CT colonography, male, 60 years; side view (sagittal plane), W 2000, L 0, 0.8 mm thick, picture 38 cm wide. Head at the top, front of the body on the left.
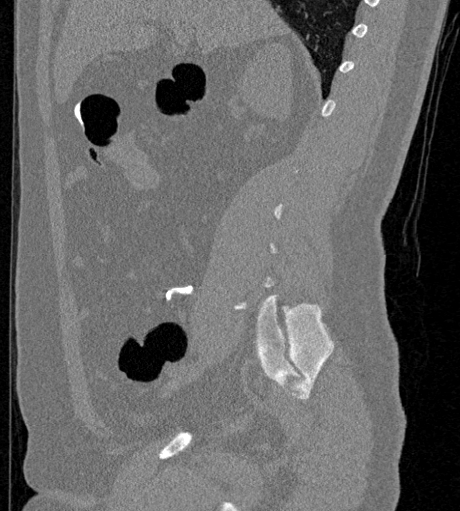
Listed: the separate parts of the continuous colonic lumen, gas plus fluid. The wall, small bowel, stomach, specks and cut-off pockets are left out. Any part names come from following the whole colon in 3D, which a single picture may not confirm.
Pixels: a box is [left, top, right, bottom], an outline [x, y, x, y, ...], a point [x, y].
The fluid lies against the anterior wall of the bowel, so the patient is prone.
The plane lies 5 cm right of the midline. 3 separate pieces of colon lumen.
1. Transverse colon: [74, 95, 119, 145]; 3.1 cm wide; 10% of it is fluid, contrast-tagged, about 1360 HU, up to 9 mm deep, fluid at [74, 105, 84, 126].
2. Sigmoid colon: outline [166, 323, 177, 325, 183, 331, 186, 338, 183, 355, 172, 361, 165, 359, 152, 380, 129, 378, 119, 365, 123, 346, 131, 338, 143, 347, 147, 334]; 2.9 cm wide; filled with gas.
3. Transverse colon near the right colic (hepatic) flexure: [156, 64, 205, 114]; 2.4 cm wide; filled with gas.